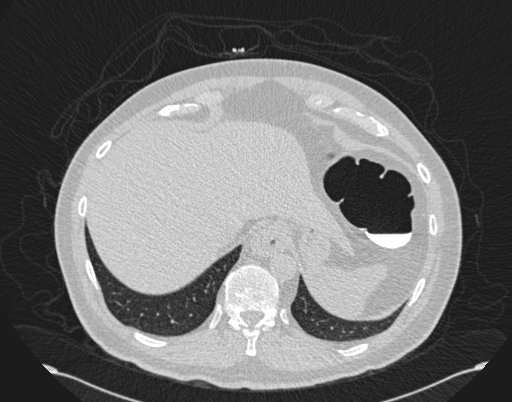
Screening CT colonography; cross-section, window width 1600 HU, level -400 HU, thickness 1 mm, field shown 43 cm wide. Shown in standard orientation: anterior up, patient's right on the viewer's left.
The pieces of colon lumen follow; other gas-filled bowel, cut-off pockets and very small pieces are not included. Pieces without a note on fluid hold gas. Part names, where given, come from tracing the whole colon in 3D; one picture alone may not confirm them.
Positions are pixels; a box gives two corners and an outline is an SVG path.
The fluid lies against the back wall of the bowel, so the patient is supine (face up).
Level: about 22 cm above the iliac crests. One piece of colon lumen.
1. Left colic (splenic) flexure, on the patient's left: x1=324 y1=157 x2=413 y2=247; 4.4 cm wide; fluid fills about 10%, contrast-tagged, about 920 HU, up to 13 mm deep, fluid at x1=367 y1=232 x2=410 y2=247.